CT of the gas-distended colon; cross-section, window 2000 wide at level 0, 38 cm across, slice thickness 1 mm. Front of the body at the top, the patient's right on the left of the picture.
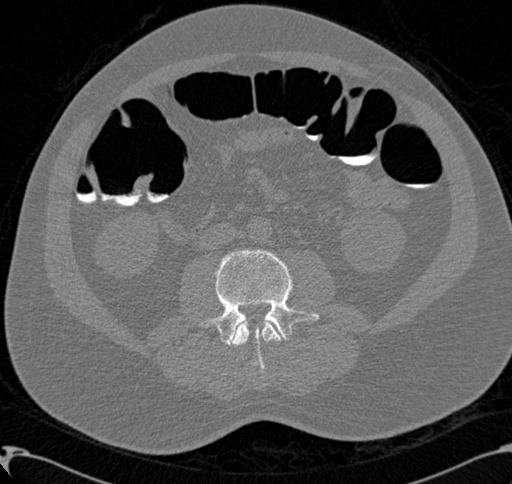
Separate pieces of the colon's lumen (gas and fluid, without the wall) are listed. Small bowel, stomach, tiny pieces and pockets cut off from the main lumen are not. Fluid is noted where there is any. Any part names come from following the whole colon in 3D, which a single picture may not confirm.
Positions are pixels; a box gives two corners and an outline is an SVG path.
Patient supine (face up): fluid settles along the back wall.
Level: about 4 cm above the iliac crests. Colon lumen: 4 pieces.
1. Colon, on the patient's right: outline M133 99L154 106L182 141L186 154L181 163L182 178L166 198L157 202L147 198L154 178L152 171L133 181L130 192L135 194V202L131 205L103 200L98 195L91 202H82L77 197L81 176L92 191L98 193L101 189L93 161L88 159L89 150L114 110L119 112L121 126L132 127L122 105Z; 4.1 cm wide; about 10% fluid, tagged bright, near 910 HU, up to 12 mm deep, fluid at x1=77 y1=190 x2=135 y2=205 and x1=147 y1=190 x2=168 y2=202.
2. Colon, on the patient's right: x1=174 y1=72 x2=252 y2=119; 3.5 cm wide.
3. Colon, on the patient's left: outline M296 68L326 72L324 85L332 76L339 80L340 94L330 114H336L344 98V136L354 126L368 91L379 89L390 96L395 113L385 127L374 133L376 144L370 151L374 157L369 162L353 165L329 157L320 143L323 134L307 132L318 119L317 114L298 128L283 115L258 110L255 76L280 71L283 87L286 71Z; 3.3 cm wide; fluid fills about 5%, tagged bright, near 1140 HU, up to 10 mm deep, fluid at x1=331 y1=152 x2=374 y2=165.
4. Colon, on the patient's left: x1=381 y1=125 x2=441 y2=187; 3.9 cm wide; fluid fills about 5%, tagged bright, near 760 HU, up to 4 mm deep, fluid at x1=405 y1=183 x2=432 y2=187.